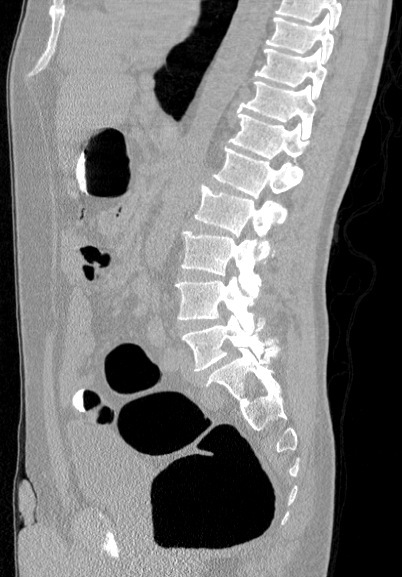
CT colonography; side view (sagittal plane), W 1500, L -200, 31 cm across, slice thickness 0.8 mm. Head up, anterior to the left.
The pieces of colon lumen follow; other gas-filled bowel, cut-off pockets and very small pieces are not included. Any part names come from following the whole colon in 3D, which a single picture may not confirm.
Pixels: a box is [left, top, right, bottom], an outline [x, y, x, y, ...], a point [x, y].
Patient prone (face down): fluid settles along the front wall.
The plane lies 1 cm left of the midline. The open lumen of the colon shows in 6 places.
| Part | Place | Width | Content |
| --- | --- | --- | --- |
| sigmoid colon | [73, 390, 99, 411] | 1.6 cm | about 45% fluid, tagged (990 HU), up to 10 mm deep, fluid at [73, 390, 85, 411] |
| transverse colon | [82, 129, 129, 196] | 3.0 cm | under 5% fluid, contrast-tagged, about 610 HU, up to 5 mm deep, fluid at [82, 152, 87, 163] |
| sigmoid colon | [98, 407, 112, 423] | 0.9 cm | gas only |
| sigmoid colon | [105, 343, 159, 393] | 3.5 cm | no fluid |
| rectosigmoid region | [118, 391, 209, 454] | 4.7 cm | gas-filled, no fluid |
| rectum | [151, 424, 274, 547] | 7.2 cm | filled with gas |